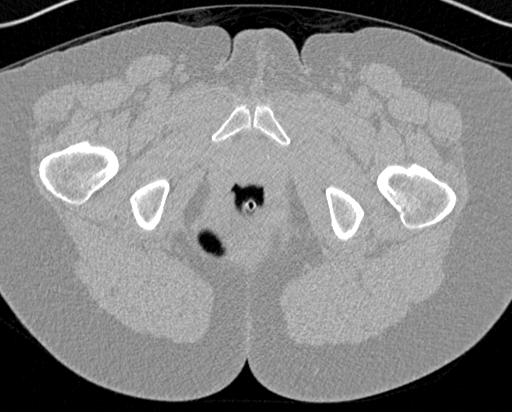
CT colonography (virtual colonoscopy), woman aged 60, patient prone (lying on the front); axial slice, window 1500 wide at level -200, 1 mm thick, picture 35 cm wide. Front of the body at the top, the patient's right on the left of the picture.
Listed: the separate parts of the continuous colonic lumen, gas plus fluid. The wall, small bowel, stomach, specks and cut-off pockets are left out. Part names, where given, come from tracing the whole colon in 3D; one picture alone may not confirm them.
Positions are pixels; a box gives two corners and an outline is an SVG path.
The slice lies about 16 cm below the iliac crests. 2 separate pieces of colon lumen.
1. Rectum: x1=200 y1=233 x2=222 y2=253; 0.9 cm wide; no fluid.
2. Rectum, near the midline: outline M235 185L240 189L249 187H254L257 189L261 188L262 201L260 203L258 200L257 203L255 198L249 196L243 199L239 205H237L236 193L233 189Z; 0.8 cm wide; gas-filled, no fluid.